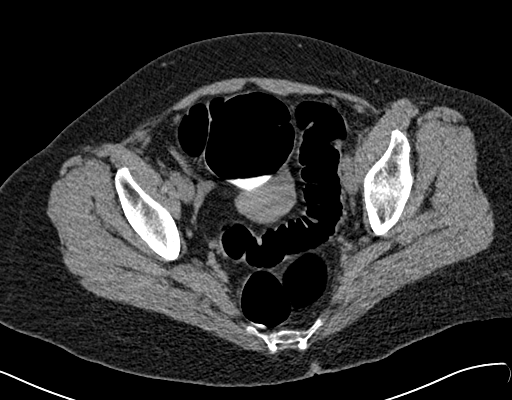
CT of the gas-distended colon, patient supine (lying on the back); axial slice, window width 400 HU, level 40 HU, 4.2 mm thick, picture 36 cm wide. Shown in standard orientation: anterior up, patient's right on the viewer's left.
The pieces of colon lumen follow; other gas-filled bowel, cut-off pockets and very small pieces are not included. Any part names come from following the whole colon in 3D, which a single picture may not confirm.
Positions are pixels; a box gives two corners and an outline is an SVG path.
Level: about 11 cm below the top of the iliac crests. 6 separate pieces of colon lumen.
Colon, on the patient's right, at x1=180 y1=107 x2=207 y2=153: 1.8 cm wide, gas only. Colon, near the midline, at x1=207 y1=94 x2=292 y2=176: 4.8 cm wide, no fluid. Colon, near the midline, at x1=223 y1=227 x2=250 y2=256: 1.6 cm wide, filled with gas. Colon, near the midline, at x1=243 y1=274 x2=288 y2=325: 3.0 cm wide, filled with gas. Colon, on the patient's left, at outline M305 104L333 109L342 121V133L317 146L337 152L335 175L340 212L325 238L285 251L274 263H251L247 258L254 240L261 248L267 233H276L283 226L288 230L289 222L296 225L298 220L309 231L311 227L304 218L315 226L322 224L307 212L309 208L321 209L323 203L305 197L307 186H322L319 180L305 179L302 175L308 164L300 161L301 149L306 133L316 121L311 117L304 125L299 123L298 112Z: 2.0 cm wide, no fluid. Colon at x1=287 y1=258 x2=323 y2=302: 2.5 cm wide, gas-filled, no fluid.